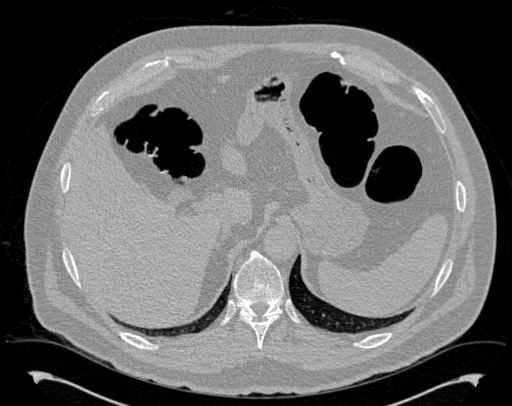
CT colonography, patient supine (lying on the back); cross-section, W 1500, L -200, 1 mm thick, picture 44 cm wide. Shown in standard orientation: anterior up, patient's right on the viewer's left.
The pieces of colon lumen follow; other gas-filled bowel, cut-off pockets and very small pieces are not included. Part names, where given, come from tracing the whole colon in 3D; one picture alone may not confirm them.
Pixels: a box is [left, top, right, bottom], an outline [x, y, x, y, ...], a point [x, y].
The slice lies about 19 cm above the top of the iliac crests. 3 separate pieces of colon lumen.
Right colic (hepatic) flexure running into the ascending colon, on the patient's right, at outline [147, 105, 156, 107, 148, 114, 149, 117, 155, 117, 167, 108, 176, 108, 187, 115, 187, 120, 197, 124, 201, 142, 188, 148, 203, 158, 204, 165, 199, 174, 174, 177, 167, 168, 161, 170, 154, 162, 153, 158, 159, 156, 157, 145, 150, 152, 147, 150, 149, 142, 145, 140, 142, 150, 136, 152, 128, 148, 127, 137, 123, 143, 118, 141, 116, 128]: 3.4 cm wide, gas only. Transverse colon near the left colic (splenic) flexure, on the patient's left, at outline [325, 72, 340, 78, 346, 95, 353, 86, 365, 93, 373, 106, 370, 110, 377, 128, 373, 136, 366, 138, 373, 142, 373, 150, 361, 179, 352, 186, 343, 186, 334, 179, 321, 151, 319, 139, 323, 132, 306, 121, 300, 108, 312, 81]: 4.5 cm wide, filled with gas. Descending colon near the left colic (splenic) flexure, on the patient's left, at [366, 146, 421, 202]: 3.6 cm wide, gas only.